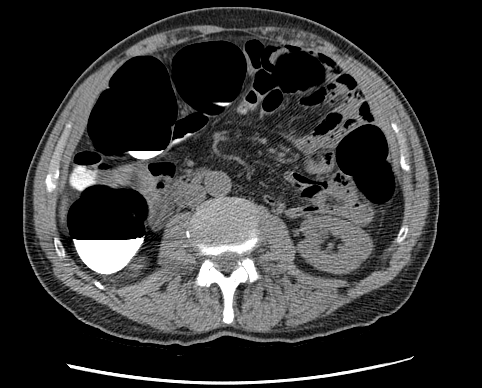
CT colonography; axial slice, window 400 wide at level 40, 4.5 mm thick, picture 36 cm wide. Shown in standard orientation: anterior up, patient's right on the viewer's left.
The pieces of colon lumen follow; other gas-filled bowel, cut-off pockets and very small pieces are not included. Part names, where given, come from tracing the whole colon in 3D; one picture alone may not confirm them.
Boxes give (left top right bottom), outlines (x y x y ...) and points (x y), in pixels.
The fluid lies against the posterior wall of the bowel, so the patient is supine.
Height: about 4 cm above the iliac crests. Colon lumen: 6 pieces.
Ascending colon near the hepatic flexure, on the patient's right, at (68 187 143 273): 4.3 cm wide, about 40% fluid, tagged bright, near 1180 HU, up to 30 mm deep, fluid at (74 234 142 273). Transverse colon near the hepatic flexure, on the patient's right, at (88 57 175 158): 4.8 cm wide, fluid fills about 5%, tagged (1680 HU), up to 7 mm deep, fluid at (127 150 161 158). Hepatic flexure running into the ascending colon, on the patient's right, at outline (123 192 131 192 137 194 143 200 145 209 144 214 142 216 139 216 128 204 121 194): 1.0 cm wide, gas only. Transverse colon, near the midline, at (174 42 245 112): 4.0 cm wide, no fluid. Sigmoid colon, on the patient's left, at (277 53 321 90): 2.3 cm wide, gas-filled, no fluid. Descending colon, on the patient's left, at outline (364 126 377 128 386 146 386 154 377 166 387 166 392 188 389 195 381 200 373 199 360 186 358 180 363 173 355 175 345 172 337 159 337 151 342 141): 3.1 cm wide, no fluid.